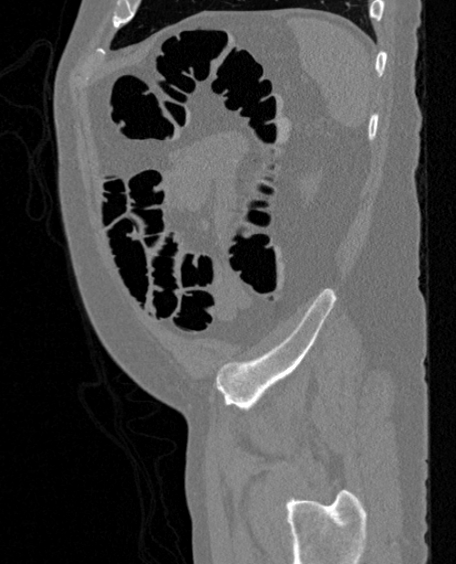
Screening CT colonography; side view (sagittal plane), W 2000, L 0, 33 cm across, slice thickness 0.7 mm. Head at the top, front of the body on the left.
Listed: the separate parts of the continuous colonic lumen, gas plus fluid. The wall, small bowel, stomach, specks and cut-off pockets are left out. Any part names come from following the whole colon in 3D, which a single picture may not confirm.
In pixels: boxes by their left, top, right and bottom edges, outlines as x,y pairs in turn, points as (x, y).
Patient supine (face up): fluid settles along the back wall.
The plane lies 12 cm left of the midline. Colon lumen: 6 pieces.
Transverse colon near the left colic (splenic) flexure at outline (129,75,139,79,147,87,141,92,142,95,152,94,155,97,160,114,172,125,172,134,162,139,131,138,123,133,125,121,121,118,115,122,112,118,114,107,111,99,114,85,119,78): 2.6 cm wide, gas-filled, no fluid. Left colic (splenic) flexure at outline (197,30,221,31,226,34,226,42,209,61,208,73,203,80,195,77,191,65,187,67,188,72,180,72,192,79,192,91,186,92,175,84,168,84,174,91,185,96,182,102,161,86,160,83,165,82,166,78,157,69,157,57,165,54,162,45,172,36,178,42,182,32): 2.6 cm wide, gas only. Transverse colon near the left colic (splenic) flexure at (l=165, t=102, r=184, b=125): 0.9 cm wide, gas only. Descending colon running into the left colic (splenic) flexure at outline (233,49,235,52,247,52,261,66,262,72,257,78,259,83,265,79,270,83,270,91,258,102,272,96,282,99,280,114,289,123,285,140,263,140,249,123,251,118,241,114,242,106,236,109,226,106,229,98,224,95,229,92,228,88,220,93,213,91,212,84,218,77,219,67): 2.8 cm wide, fluid fills about 15%, tagged (200 HU), up to 12 mm deep, fluid at (l=273, t=98, r=289, b=142). Descending colon at (l=230, t=234, r=283, b=293): 2.8 cm wide, about 15% fluid, about 150 HU, up to 8 mm deep, fluid at (l=273, t=249, r=283, b=291). Descending colon at (l=248, t=210, r=269, b=225): 0.9 cm wide, gas only.